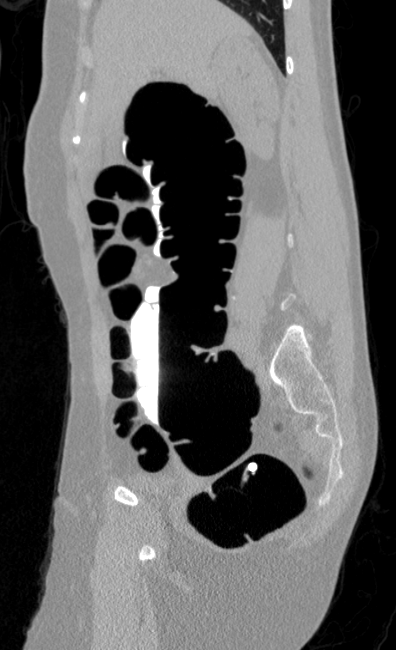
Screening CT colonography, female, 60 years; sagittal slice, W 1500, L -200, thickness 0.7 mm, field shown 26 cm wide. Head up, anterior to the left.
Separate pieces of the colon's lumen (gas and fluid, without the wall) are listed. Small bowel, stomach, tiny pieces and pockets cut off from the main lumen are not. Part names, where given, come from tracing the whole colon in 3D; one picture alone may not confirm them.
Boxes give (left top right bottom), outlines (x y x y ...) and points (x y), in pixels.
Position: prone, as the fluid layers on the anterior side.
The plane lies 4 cm right of the midline. Colon lumen: 2 pieces.
1. Colonic loop: outline (153 83 184 85 205 99 206 108 217 108 233 133 225 143 238 142 245 162 241 175 231 175 241 194 226 196 240 201 239 210 224 213 239 217 237 232 217 241 235 249 232 266 221 268 230 273 223 285 225 304 212 308 224 311 225 331 219 344 189 347 195 356 207 353 204 363 211 358 216 363 221 352 233 353 253 377 258 407 249 419 248 447 211 474 186 465 175 447 193 441 172 441 168 430 148 418 136 394 142 387 141 359 132 351 132 318 147 287 165 287 179 278 171 265 179 255 154 253 159 233 171 228 158 229 163 223 152 210 153 190 166 181 146 180 143 170 152 159 142 158 138 165 127 157 127 111 136 93); 5.5 cm wide; fluid fills about 10%, tagged bright, near 1560 HU, up to 29 mm deep, fluid at (143 165 152 181), (152 188 163 223), (154 232 163 256) and (131 286 173 424).
2. Colonic loop: outline (254 455 275 458 291 470 304 494 303 509 258 539 244 532 243 544 223 547 193 525 188 506 203 492 215 500 214 482); 4.8 cm wide; gas-filled; some tagged residue lies along the wall.